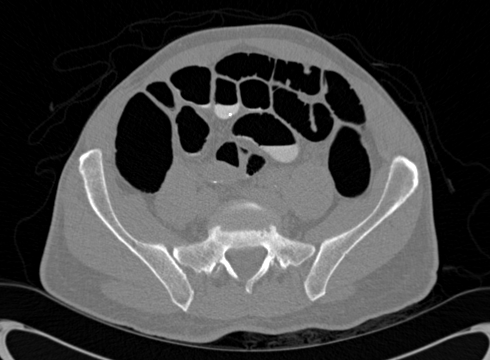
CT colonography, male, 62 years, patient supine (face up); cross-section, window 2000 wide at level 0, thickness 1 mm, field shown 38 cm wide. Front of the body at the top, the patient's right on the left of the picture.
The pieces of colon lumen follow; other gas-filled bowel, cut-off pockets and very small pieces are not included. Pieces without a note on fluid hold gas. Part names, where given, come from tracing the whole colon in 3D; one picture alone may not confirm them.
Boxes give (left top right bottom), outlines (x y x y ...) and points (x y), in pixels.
Height: about 4 cm below the iliac crests. The open lumen of the colon shows in 2 places.
1. Cecum, on the patient's right: (116 93 172 192); 4.3 cm wide.
2. Sigmoid-descending junction, on the patient's left: (329 127 369 196); 3.1 cm wide.